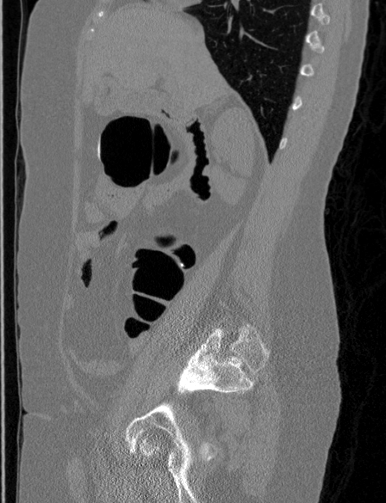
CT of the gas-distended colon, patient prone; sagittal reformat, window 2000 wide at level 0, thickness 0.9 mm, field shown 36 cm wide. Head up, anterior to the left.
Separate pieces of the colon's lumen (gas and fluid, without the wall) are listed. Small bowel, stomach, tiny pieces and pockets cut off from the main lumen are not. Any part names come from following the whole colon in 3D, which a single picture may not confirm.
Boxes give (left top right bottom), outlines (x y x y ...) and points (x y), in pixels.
The plane lies 5 cm right of the midline. Colon lumen: 4 pieces.
1. Colon: (97 116 169 186); 5.1 cm wide; under 5% fluid, tagged (600 HU), up to 4 mm deep, fluid at (97 145 100 155).
2. Colon: (133 249 183 299); 3.9 cm wide; no fluid.
3. Colon: outline (134 294 143 298 148 298 158 304 161 304 164 306 164 309 162 310 160 315 158 315 155 319 151 321 146 320 138 314 135 308 135 302 133 298); 1.9 cm wide; no fluid.
4. Colon: (160 238 171 244); 0.5 cm wide; gas only.